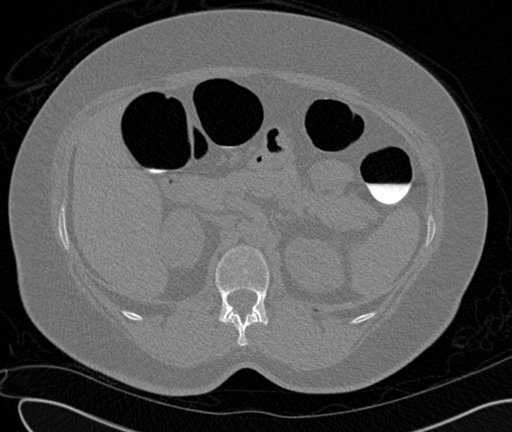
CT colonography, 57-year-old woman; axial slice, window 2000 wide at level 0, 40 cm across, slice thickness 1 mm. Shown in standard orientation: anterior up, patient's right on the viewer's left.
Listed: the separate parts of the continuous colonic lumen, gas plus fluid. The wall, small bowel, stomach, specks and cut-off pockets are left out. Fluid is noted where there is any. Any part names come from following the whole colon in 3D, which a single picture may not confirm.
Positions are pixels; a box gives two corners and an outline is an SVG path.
The fluid lies against the posterior wall of the bowel, so the patient is supine (lying on the back).
Level: about 13 cm above the top of the iliac crests. 5 separate pieces of colon lumen.
Ascending colon near the right colic (hepatic) flexure, on the patient's right, at x1=122 y1=92 x2=189 y2=173: 5.0 cm wide, a little fluid, tagged (560 HU), up to 6 mm deep, fluid at x1=145 y1=166 x2=169 y2=173. Transverse colon near the right colic (hepatic) flexure, near the midline, at x1=193 y1=79 x2=262 y2=145: 4.6 cm wide. Right colic (hepatic) flexure, on the patient's right, at x1=194 y1=128 x2=206 y2=157: 0.9 cm wide. Transverse colon near the splenic flexure, on the patient's left, at x1=305 y1=100 x2=363 y2=150: 3.6 cm wide. Descending colon, on the patient's left, at x1=361 y1=147 x2=411 y2=204: 3.7 cm wide, about 35% fluid, tagged bright, near 1250 HU, up to 19 mm deep, fluid at x1=367 y1=181 x2=409 y2=204.